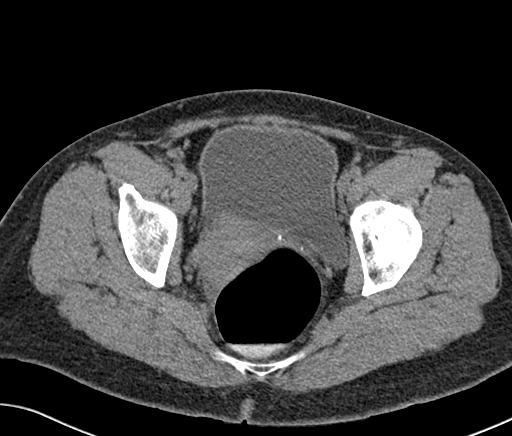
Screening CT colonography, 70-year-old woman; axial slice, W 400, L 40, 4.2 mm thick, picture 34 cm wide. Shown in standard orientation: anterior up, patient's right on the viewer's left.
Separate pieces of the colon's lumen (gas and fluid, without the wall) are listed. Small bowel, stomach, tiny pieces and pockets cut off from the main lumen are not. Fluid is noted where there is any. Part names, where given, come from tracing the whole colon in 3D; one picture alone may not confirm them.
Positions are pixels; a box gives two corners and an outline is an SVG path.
Patient supine: fluid settles along the posterior wall.
Height: about 11 cm below the top of the iliac crests. Colon lumen: one piece.
1. Rectum, near the midline: x1=216 y1=253 x2=318 y2=355; 5.2 cm wide; 10% of it is fluid, about 140 HU, up to 11 mm deep, fluid at x1=226 y1=340 x2=282 y2=355.